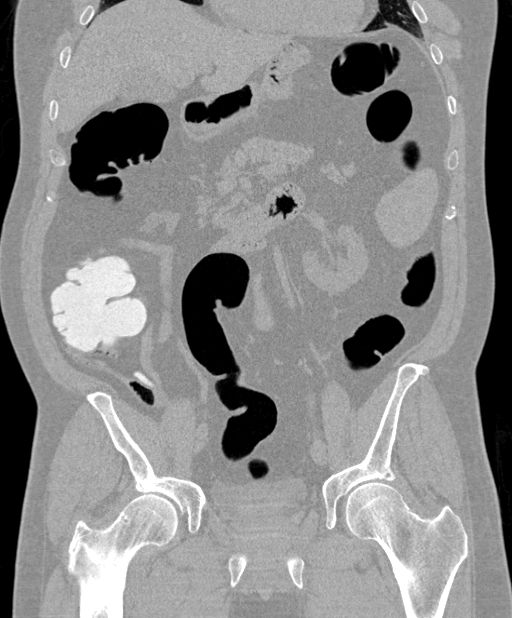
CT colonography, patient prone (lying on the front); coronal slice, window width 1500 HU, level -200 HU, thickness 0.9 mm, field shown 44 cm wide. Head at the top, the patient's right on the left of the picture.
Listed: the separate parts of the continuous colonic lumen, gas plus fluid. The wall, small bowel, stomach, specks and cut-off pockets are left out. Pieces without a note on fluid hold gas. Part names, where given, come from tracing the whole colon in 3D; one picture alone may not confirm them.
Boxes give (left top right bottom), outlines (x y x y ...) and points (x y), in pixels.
9 separate pieces of colon lumen.
Colonic loop, on the patient's right, at (50 257 146 350): 4.7 cm wide, filled with fluid, contrast-tagged, about 430 HU. Colonic loop, on the patient's right, at outline (138 103 153 104 166 116 167 129 159 152 149 159 139 153 137 163 128 157 124 167 113 160 106 163 116 171 101 172 95 180 117 178 121 183 116 196 79 189 69 170 77 133 103 112 113 114): 4.2 cm wide. Colonic loop, on the patient's right, at outline (220 253 239 257 248 270 239 303 229 307 216 298 212 308 238 369 233 373 234 382 238 387 267 396 276 411 272 430 249 452 236 458 225 453 223 437 229 419 243 414 248 407 244 404 229 409 222 401 217 383 230 374 213 373 193 355 182 312 188 276 205 257): 4.0 cm wide. Colonic loop, near the midline, at (250 463 266 476): 1.2 cm wide. Colonic loop, on the patient's left, at (331 43 398 94): 3.5 cm wide. Colonic loop, on the patient's left, at outline (379 316 395 318 403 329 401 338 383 354 374 349 373 354 379 357 374 364 367 367 353 367 345 354 344 342 353 337 367 321): 2.9 cm wide. Colonic loop, on the patient's left, at (367 90 411 141): 3.5 cm wide. Colonic loop, on the patient's left, at (402 254 434 305): 2.2 cm wide. Colonic loop, on the patient's left, at (405 145 417 167): 1.0 cm wide.